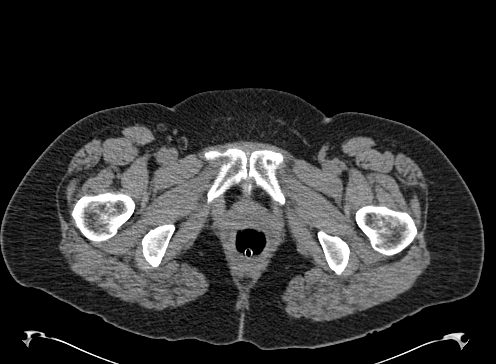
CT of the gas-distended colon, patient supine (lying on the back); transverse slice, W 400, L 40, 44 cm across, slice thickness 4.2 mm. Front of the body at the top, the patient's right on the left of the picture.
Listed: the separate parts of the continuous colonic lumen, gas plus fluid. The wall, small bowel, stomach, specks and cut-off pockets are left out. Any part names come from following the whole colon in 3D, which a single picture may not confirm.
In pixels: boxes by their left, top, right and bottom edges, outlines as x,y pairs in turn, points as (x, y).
Level: about 18 cm below the iliac crests. One piece of colon lumen.
1. Rectum, near the midline: (l=237, t=231, r=263, b=250); 1.2 cm wide; no fluid.